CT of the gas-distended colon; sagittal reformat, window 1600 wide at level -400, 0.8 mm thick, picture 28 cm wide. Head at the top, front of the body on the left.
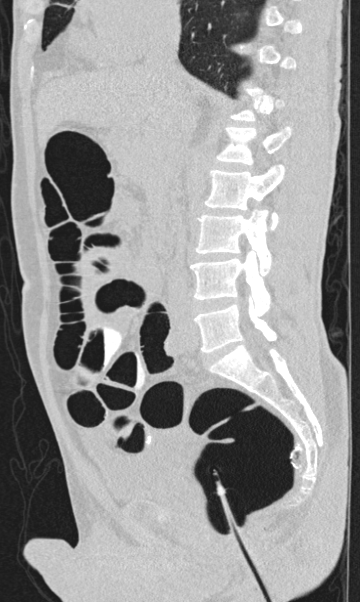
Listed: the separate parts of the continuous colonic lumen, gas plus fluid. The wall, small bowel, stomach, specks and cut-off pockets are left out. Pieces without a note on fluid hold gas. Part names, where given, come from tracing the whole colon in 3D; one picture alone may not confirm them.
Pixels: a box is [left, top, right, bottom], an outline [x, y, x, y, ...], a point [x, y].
The fluid lies against the posterior wall of the bowel, so the patient is supine.
The plane lies 2 cm right of the midline. 5 separate pieces of colon lumen.
| Part | Place | Width | Content |
| --- | --- | --- | --- |
| transverse colon | [45, 131, 113, 220] | 4.4 cm | gas |
| sigmoid colon | outline [138, 423, 139, 426, 142, 425, 142, 447, 137, 452, 129, 452, 128, 450, 124, 449, 118, 444, 118, 440, 121, 438, 123, 441, 125, 441, 131, 435, 134, 427] | 1.3 cm | gas |
| sigmoid colon | [140, 382, 191, 427] | 3.2 cm | under 5% fluid, up to 7 mm deep, fluid at [183, 392, 191, 397] |
| rectum near the sigmoid colon | outline [217, 388, 248, 396, 253, 401, 241, 412, 262, 407, 289, 431, 292, 443, 301, 446, 301, 468, 292, 472, 291, 486, 281, 497, 247, 513, 240, 525, 226, 496, 228, 488, 219, 477, 214, 481, 212, 492, 219, 498, 227, 523, 225, 533, 210, 520, 206, 493, 195, 468, 206, 445, 235, 441, 231, 436, 209, 437, 231, 417, 221, 419, 202, 433, 196, 432, 189, 422, 195, 401] | 5.5 cm | a little fluid, near 140 HU, up to 9 mm deep, fluid at [290, 444, 301, 471] |
| loop of colon | [241, 546, 269, 601] | 0.3 cm | gas |